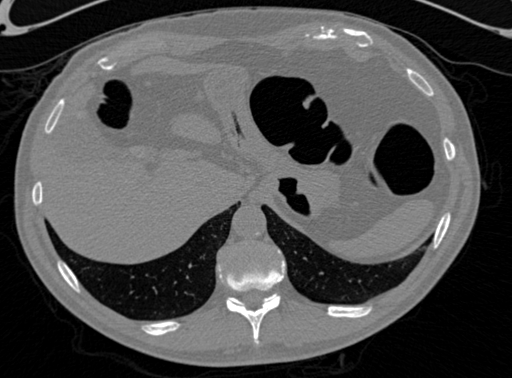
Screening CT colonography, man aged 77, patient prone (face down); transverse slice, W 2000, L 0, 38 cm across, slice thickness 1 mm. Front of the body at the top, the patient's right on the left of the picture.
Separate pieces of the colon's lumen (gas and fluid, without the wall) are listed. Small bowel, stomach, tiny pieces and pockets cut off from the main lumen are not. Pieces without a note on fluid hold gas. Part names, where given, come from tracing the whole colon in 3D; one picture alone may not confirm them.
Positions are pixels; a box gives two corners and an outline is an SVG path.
Height: about 20 cm above the iliac crests. Colon lumen: 3 pieces.
Colon, on the patient's right, at x1=97 y1=80 x2=131 y2=127: 1.9 cm wide. Colon, on the patient's left, at outline M275 76L303 79L311 85L314 92L301 105L307 110L315 99L323 102L326 117L320 127L324 129L332 122L339 128L350 146L345 161L336 163L330 159L335 143L322 161L302 163L289 153L294 141L276 145L265 137L254 120L250 97L257 84Z: 3.8 cm wide. Colon, on the patient's left, at x1=374 y1=124 x2=433 y2=194: 4.1 cm wide.